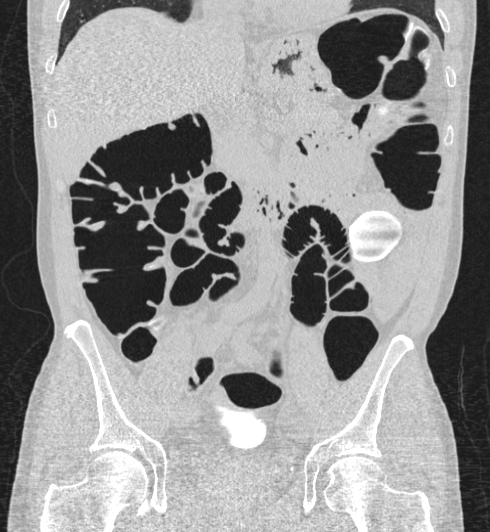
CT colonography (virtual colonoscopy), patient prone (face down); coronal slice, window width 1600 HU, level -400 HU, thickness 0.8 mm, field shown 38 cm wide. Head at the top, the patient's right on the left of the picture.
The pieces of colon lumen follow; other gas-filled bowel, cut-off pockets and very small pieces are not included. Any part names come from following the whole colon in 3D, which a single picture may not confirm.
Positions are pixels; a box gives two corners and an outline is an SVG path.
Colon lumen: 9 pieces.
1. Loop of colon, on the patient's right: outline M76 182L96 185L127 198V204L112 203L118 214L134 205L141 206L148 218L139 219L136 230L141 231L149 224L163 237L162 246H146L147 250L162 254L141 268L164 270L162 298L157 304L147 299L145 304L155 309L154 314L136 321L123 333H112L83 286L99 281L93 274L114 270L80 267L79 251L86 247L75 244L74 229L82 227L96 232L106 220L90 223L92 218L86 216L73 221L72 200H94L92 196L71 195L70 188Z; 4.1 cm wide; gas-filled; some tagged residue lies along the wall.
2. Loop of colon, on the patient's right: outline M187 115L199 128L196 116L200 115L209 132V164L200 160L199 175L193 177L188 169V180L177 182L171 172L170 187L161 192L157 185L153 197H145L144 186L140 185L141 200H136L118 181L105 183L80 176L87 163L102 177L107 176L91 160L98 148L106 149L110 142L155 125L167 124L173 131L177 127L172 122Z; 4.4 cm wide; gas only.
3. Loop of colon, near the midline: x1=216 y1=406 x2=266 y2=448; 2.9 cm wide; 90% of it is fluid, contrast-tagged, about 730 HU, fluid at x1=221 y1=412 x2=266 y2=448.
4. Loop of colon, near the midline: x1=221 y1=373 x2=280 y2=407; 2.7 cm wide; filled with gas.
5. Loop of colon, on the patient's left: outline M385 14L407 18L401 32L403 43L392 58L385 54L376 57L382 70L372 91L361 97L349 96L333 82L332 73L319 54L320 36L343 21L356 18L361 24Z; 4.4 cm wide; gas only.
6. Loop of colon, on the patient's left: x1=324 y1=316 x2=377 y2=380; 3.7 cm wide; no fluid.
7. Loop of colon, on the patient's left: x1=350 y1=211 x2=401 y2=261; 3.6 cm wide; filled with fluid, tagged bright, near 380 HU.
8. Loop of colon, on the patient's left: x1=372 y1=124 x2=440 y2=209; 3.6 cm wide; gas-filled, no fluid.
9. Loop of colon, on the patient's left: outline M415 28L423 31L428 39L426 47L418 50L414 55L423 67L424 82L412 96L397 99L386 97L383 88L387 75L400 58H408L413 54L411 39L412 29Z; 2.6 cm wide; gas, with bright residue at its wall.